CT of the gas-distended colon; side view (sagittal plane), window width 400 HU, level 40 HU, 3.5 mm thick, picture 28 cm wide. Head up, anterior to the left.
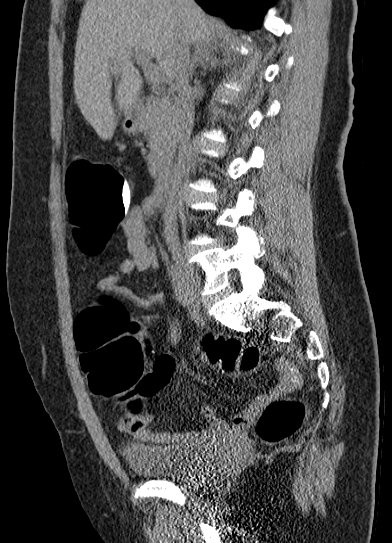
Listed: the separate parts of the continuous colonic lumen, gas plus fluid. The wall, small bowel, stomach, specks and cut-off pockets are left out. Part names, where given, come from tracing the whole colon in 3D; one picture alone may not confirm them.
Boxes give (left top right bottom), outlines (x y x y ...) and points (x y), in pixels.
Patient supine: fluid settles along the posterior wall.
The plane lies 2 cm right of the midline. The open lumen of the colon shows in 6 places.
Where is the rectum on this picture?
(258 403 303 438), 2.2 cm wide, filled with gas.
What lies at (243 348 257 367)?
Sigmoid colon, 0.8 cm wide, filled with gas.
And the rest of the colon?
Transverse colon, (66 163 129 253), 4.2 cm wide, 5% of it is fluid, tagged (860 HU), up to 6 mm deep, fluid at (121 181 129 213).
Cecum, outline (108 302 114 303 125 315 124 327 119 333 102 343 82 350 77 346 74 331 78 316 94 307 105 308 106 310 112 308 113 310 114 307), 2.5 cm wide, gas only.
Cecum, (81 338 141 394), 3.2 cm wide, no fluid.
Sigmoid colon, outline (209 338 210 341 215 344 219 341 219 338 221 338 223 344 225 344 229 340 234 340 238 344 238 352 234 355 232 364 230 366 227 366 222 356 218 356 217 359 211 360 206 347 207 339), 1.1 cm wide, no fluid.